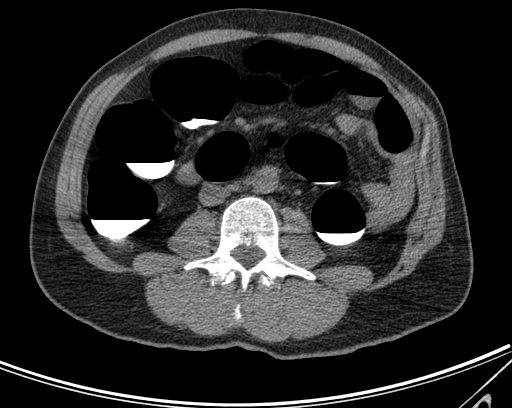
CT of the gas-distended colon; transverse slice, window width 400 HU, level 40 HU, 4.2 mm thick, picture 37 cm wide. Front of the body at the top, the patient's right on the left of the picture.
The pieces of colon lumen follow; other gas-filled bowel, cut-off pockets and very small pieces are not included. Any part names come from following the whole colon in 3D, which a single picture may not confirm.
In pixels: boxes by their left, top, right and bottom edges, outlines as x,y pairs in turn, points as (x, y).
Position: supine (face up), as the fluid layers on the back side.
Height: about 4 cm above the iliac crests. The open lumen of the colon shows in 6 places.
1. Loop of colon, on the patient's right: (l=89, t=159, r=155, b=238); 4.2 cm wide; about 20% fluid, tagged (1030 HU), up to 17 mm deep, fluid at (l=92, t=215, r=148, b=238).
2. Loop of colon, on the patient's right: (l=97, t=102, r=172, b=178); 4.2 cm wide; 15% of it is fluid, tagged (1100 HU), up to 14 mm deep, fluid at (l=127, t=159, r=172, b=178).
3. Loop of colon, on the patient's right: (l=152, t=58, r=235, b=126); 4.6 cm wide; 5% of it is fluid, contrast-tagged, about 720 HU, up to 8 mm deep, fluid at (l=181, t=116, r=218, b=126).
4. Loop of colon, near the midline: (l=197, t=133, r=247, b=179); 3.0 cm wide; filled with gas.
5. Loop of colon, on the patient's left: (l=286, t=134, r=344, b=183); 3.1 cm wide; gas-filled, no fluid.
6. Loop of colon, on the patient's left: (l=313, t=191, r=363, b=244); 3.5 cm wide; fluid fills about 25%, contrast-tagged, about 890 HU, up to 13 mm deep, fluid at (l=317, t=227, r=362, b=244).
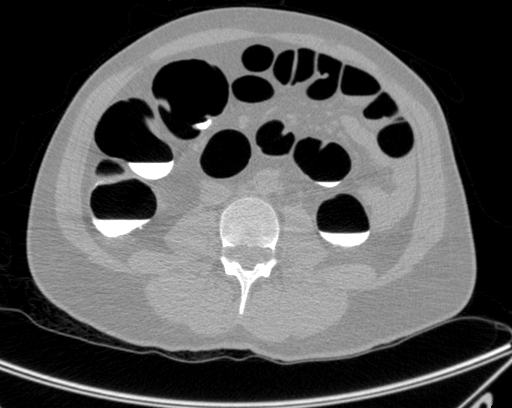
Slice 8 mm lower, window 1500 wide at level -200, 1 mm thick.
7 separate pieces of colon lumen.
1. Loop of colon, on the patient's right: (l=91, t=180, r=155, b=236); 3.5 cm wide; 30% of it is fluid, tagged bright, near 1070 HU, up to 16 mm deep, fluid at (l=94, t=215, r=149, b=236).
2. Loop of colon, on the patient's right: outline (130,99,140,100,148,107,152,115,145,114,143,123,171,153,171,167,159,178,140,176,126,159,107,154,95,140,96,128,106,111,114,104); 3.4 cm wide; about 15% fluid, tagged bright, near 1090 HU, up to 15 mm deep, fluid at (l=128, t=159, r=172, b=179).
3. Loop of colon, on the patient's right: (l=97, t=161, r=119, b=171); 0.8 cm wide; no fluid.
4. Loop of colon, on the patient's right: (l=152, t=60, r=227, b=138); 4.2 cm wide; fluid fills about 5%, contrast-tagged, about 950 HU, fluid at (l=192, t=115, r=215, b=130).
5. Loop of colon, near the midline: (l=201, t=130, r=250, b=177); 3.0 cm wide; gas-filled, no fluid.
6. Loop of colon, on the patient's left: (l=294, t=138, r=349, b=186); 2.6 cm wide; fluid fills about 5%, tagged (790 HU), up to 5 mm deep, fluid at (l=316, t=180, r=339, b=186).
7. Loop of colon, on the patient's left: (l=317, t=195, r=368, b=246); 3.4 cm wide; 30% of it is fluid, contrast-tagged, about 910 HU, up to 14 mm deep, fluid at (l=320, t=228, r=368, b=246).
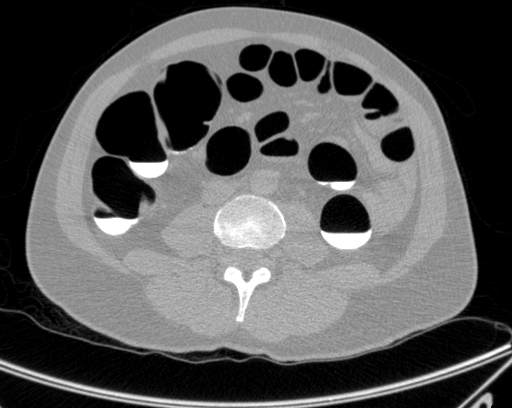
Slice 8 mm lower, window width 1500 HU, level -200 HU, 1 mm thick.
Colon lumen: 6 pieces.
1. Loop of colon, on the patient's right: outline (103,157,122,160,133,176,147,185,153,194,149,198,141,192,136,211,138,220,119,234,105,232,95,220,98,211,114,216,118,214,94,191,93,167); 2.9 cm wide; about 20% fluid, tagged bright, near 990 HU, up to 16 mm deep, fluid at (l=95, t=213, r=138, b=234).
2. Loop of colon, on the patient's right: outline (135,92,144,92,149,98,156,139,166,161,165,169,153,177,140,175,132,168,127,155,108,152,96,134,106,109,121,97); 3.9 cm wide; about 15% fluid, tagged (1080 HU), up to 14 mm deep, fluid at (l=130, t=158, r=166, b=177).
3. Loop of colon, on the patient's right: (l=154, t=61, r=220, b=153); 4.0 cm wide; gas-filled, no fluid.
4. Loop of colon, near the midline: (l=207, t=127, r=249, b=174); 3.0 cm wide; no fluid.
5. Loop of colon, on the patient's left: (l=309, t=143, r=355, b=189); 2.9 cm wide; 15% of it is fluid, tagged bright, near 880 HU, up to 8 mm deep, fluid at (l=318, t=179, r=353, b=189).
6. Loop of colon, on the patient's left: (l=321, t=195, r=370, b=249); 3.3 cm wide; fluid fills about 35%, tagged bright, near 940 HU, up to 17 mm deep, fluid at (l=322, t=226, r=370, b=249).